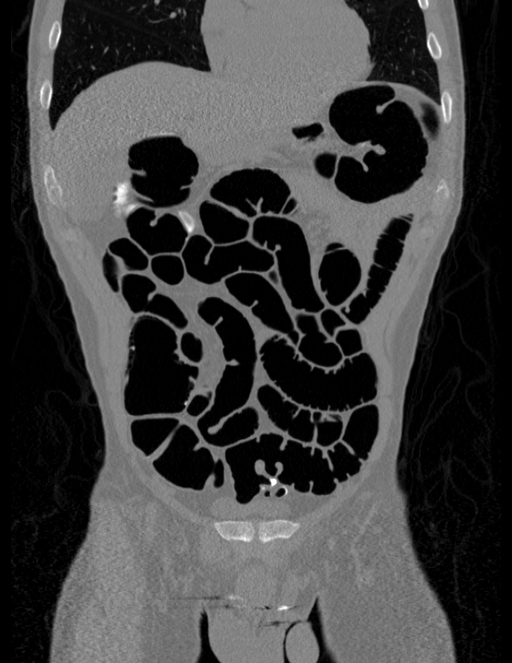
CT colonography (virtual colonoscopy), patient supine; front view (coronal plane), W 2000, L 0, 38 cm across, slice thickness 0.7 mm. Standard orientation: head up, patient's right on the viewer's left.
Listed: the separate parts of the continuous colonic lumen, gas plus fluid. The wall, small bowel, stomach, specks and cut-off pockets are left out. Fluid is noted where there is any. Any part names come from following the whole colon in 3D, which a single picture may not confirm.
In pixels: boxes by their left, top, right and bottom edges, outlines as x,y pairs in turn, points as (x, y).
9 separate pieces of colon lumen.
1. Cecum, on the patient's right: (l=125, t=316, r=197, b=414); 4.2 cm wide.
2. Transverse colon near the hepatic flexure, on the patient's right: (l=127, t=208, r=186, b=253); 2.4 cm wide; gas, with bright residue at its wall.
3. Hepatic flexure running into the ascending colon, on the patient's right: (l=129, t=138, r=197, b=207); 3.5 cm wide.
4. Sigmoid colon, on the patient's right: outline (163,418,176,419,177,423,160,444,147,454,137,446,133,440,132,423,141,421,142,419); 2.2 cm wide.
5. Sigmoid colon, on the patient's right: outline (183,425,192,430,197,438,193,451,207,449,214,464,219,460,221,462,220,485,215,485,216,475,213,471,206,477,201,488,194,488,178,485,156,469,153,462,166,450,176,430); 2.8 cm wide.
6. Sigmoid colon, on the patient's left: outline (367,405,376,407,376,434,366,458,357,458,358,471,346,472,341,481,335,476,331,492,312,492,312,480,307,491,299,491,294,482,279,480,282,462,273,464,272,475,258,458,254,472,269,483,259,483,245,503,237,499,227,449,273,434,282,438,280,451,288,440,310,448,311,457,320,450,332,472,328,451,341,443,356,454,343,437,351,415); 2.3 cm wide; gas-filled; some tagged residue lies along the wall.
7. Transverse colon, on the patient's left: (l=316, t=154, r=335, b=177); 1.3 cm wide.
8. Transverse colon, on the patient's left: (l=329, t=86, r=426, b=202); 3.3 cm wide.
9. Descending colon running into the splenic flexure, on the patient's left: (l=424, t=109, r=436, b=131); 0.8 cm wide.